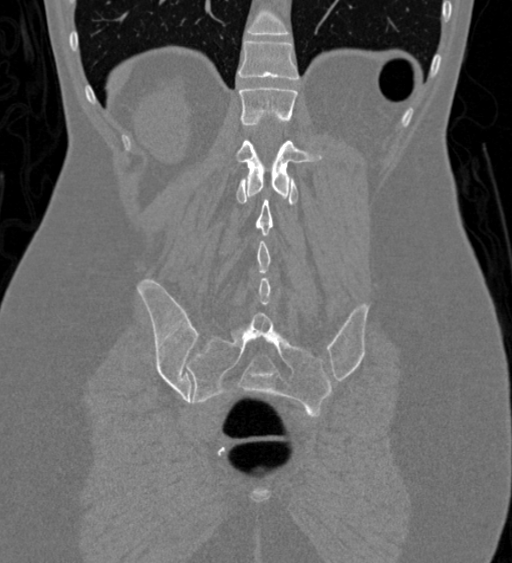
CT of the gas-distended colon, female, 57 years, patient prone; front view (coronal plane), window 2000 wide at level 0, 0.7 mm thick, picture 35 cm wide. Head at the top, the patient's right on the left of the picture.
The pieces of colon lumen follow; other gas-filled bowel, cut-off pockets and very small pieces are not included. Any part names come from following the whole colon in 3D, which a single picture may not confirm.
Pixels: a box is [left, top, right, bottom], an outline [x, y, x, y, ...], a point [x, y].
Colon lumen: 3 pieces.
| Part | Side | Place | Width | Content |
| --- | --- | --- | --- | --- |
| rectum near the sigmoid colon | near the midline | [224, 400, 282, 437] | 2.3 cm | gas only |
| rectum | near the midline | [230, 442, 288, 471] | 1.6 cm | gas-filled, no fluid |
| descending colon running into the splenic flexure | on the patient's left | [379, 59, 412, 101] | 2.3 cm | gas only |